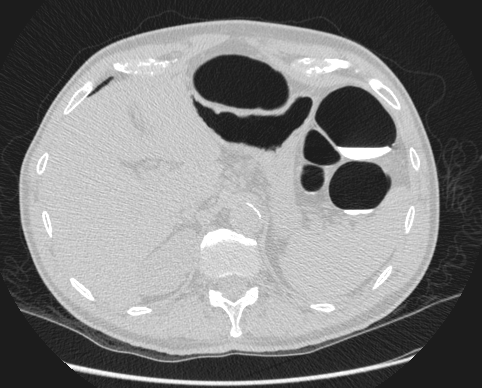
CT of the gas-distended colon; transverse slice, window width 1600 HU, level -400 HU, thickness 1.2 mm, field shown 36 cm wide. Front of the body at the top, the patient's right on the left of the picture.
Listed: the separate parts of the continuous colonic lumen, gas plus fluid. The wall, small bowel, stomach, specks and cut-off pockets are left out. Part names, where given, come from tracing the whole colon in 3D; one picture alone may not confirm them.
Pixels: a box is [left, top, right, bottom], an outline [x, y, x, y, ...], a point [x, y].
Patient supine: fluid settles along the posterior wall.
Height: about 13 cm above the top of the iliac crests. 5 separate pieces of colon lumen.
Transverse colon, near the midline, at [194, 55, 287, 108]: 3.7 cm wide, gas-filled, no fluid. Splenic flexure, on the patient's left, at [301, 166, 322, 190]: 1.5 cm wide, filled with gas. Splenic flexure running into the transverse colon, on the patient's left, at [304, 130, 339, 164]: 1.9 cm wide, filled with gas. Transverse colon, on the patient's left, at [315, 86, 395, 158]: 4.4 cm wide, about 15% fluid, contrast-tagged, about 1160 HU, up to 10 mm deep, fluid at [338, 145, 390, 158]. Descending colon near the splenic flexure, on the patient's left, at [329, 162, 389, 214]: 3.8 cm wide, about 5% fluid, tagged (820 HU), up to 4 mm deep, fluid at [343, 209, 371, 214].